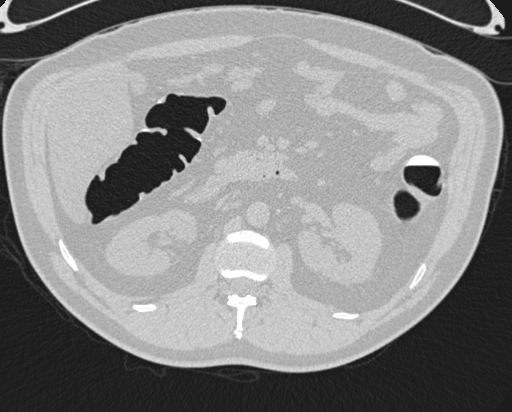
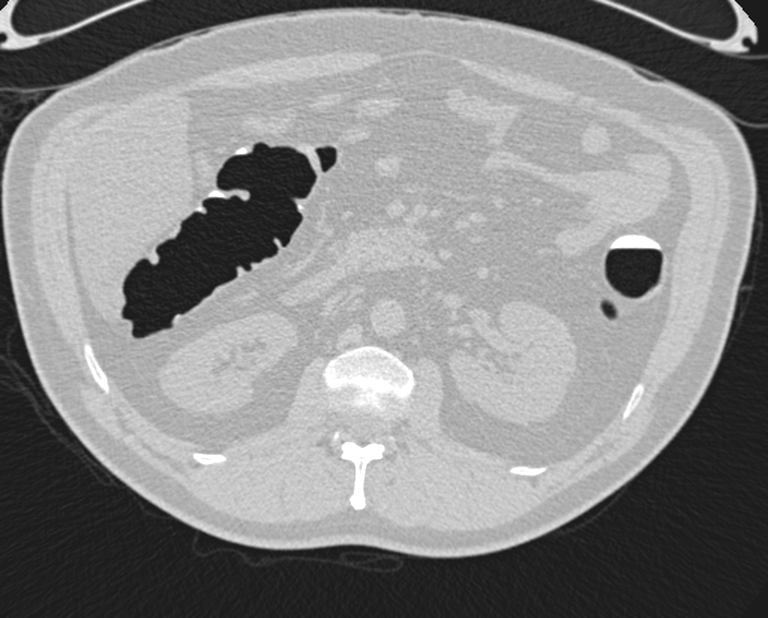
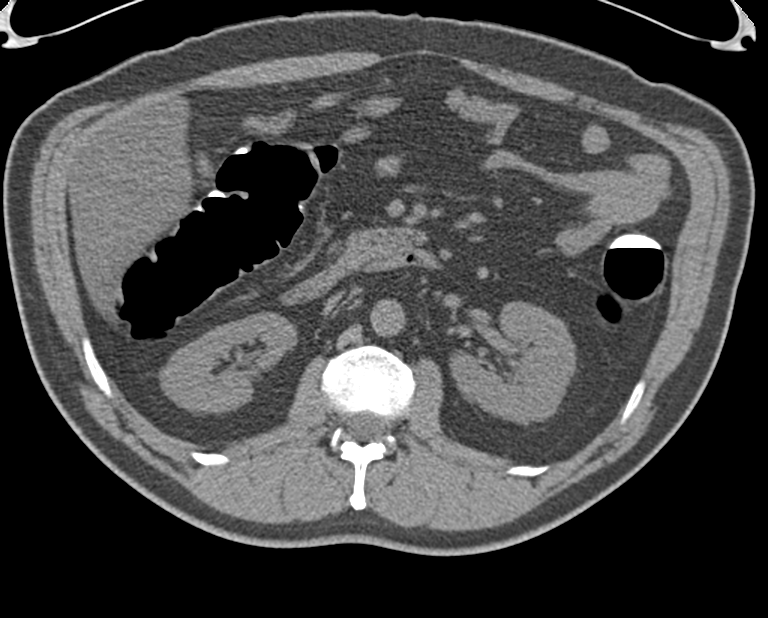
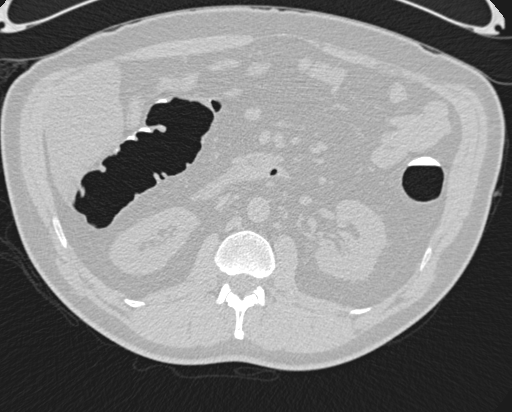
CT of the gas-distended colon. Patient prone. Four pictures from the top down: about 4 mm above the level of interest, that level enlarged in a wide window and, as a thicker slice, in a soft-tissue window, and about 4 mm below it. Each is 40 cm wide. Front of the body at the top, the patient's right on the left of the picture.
The slice lies about 10 cm above the iliac crests.
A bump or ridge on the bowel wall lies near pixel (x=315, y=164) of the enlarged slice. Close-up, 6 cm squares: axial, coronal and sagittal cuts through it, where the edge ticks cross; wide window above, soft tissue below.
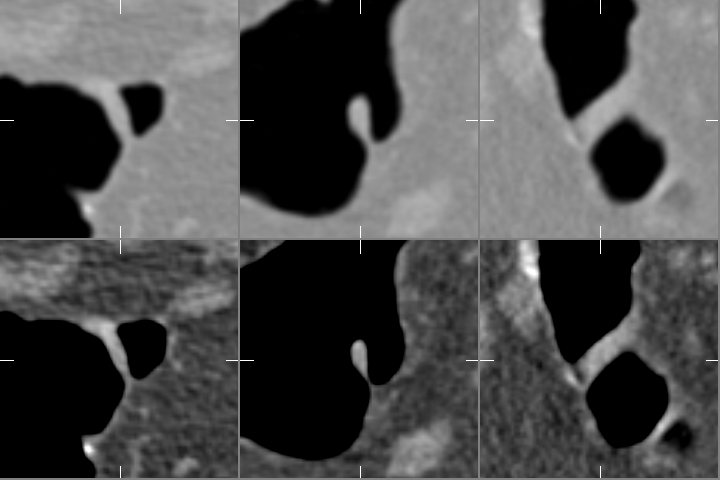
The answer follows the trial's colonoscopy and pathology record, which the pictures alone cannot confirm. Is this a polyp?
No polyp was recorded on CT colonography or optical colonoscopy, so a look-alike is likely.